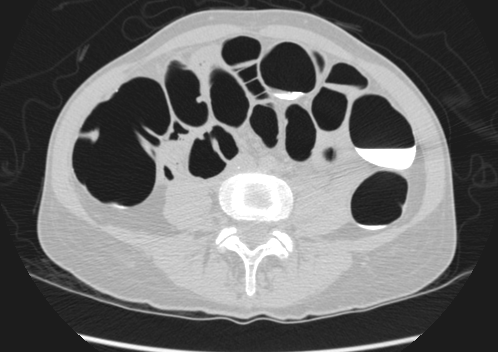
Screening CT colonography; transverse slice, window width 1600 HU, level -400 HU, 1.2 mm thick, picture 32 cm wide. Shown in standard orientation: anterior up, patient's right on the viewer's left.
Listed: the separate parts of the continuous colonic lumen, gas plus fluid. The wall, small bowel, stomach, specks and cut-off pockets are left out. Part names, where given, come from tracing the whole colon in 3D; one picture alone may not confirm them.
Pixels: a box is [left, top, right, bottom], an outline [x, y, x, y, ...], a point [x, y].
The fluid lies against the back wall of the bowel, so the patient is supine (face up).
The slice lies about 1 cm above the iliac crests. The open lumen of the colon shows in 4 places.
Ascending colon near the cecum, on the patient's right, at [73, 78, 169, 205]: 4.3 cm wide, gas-filled, no fluid. Transverse colon, near the midline, at [260, 43, 314, 99]: 3.2 cm wide, 10% of it is fluid, tagged bright, near 590 HU, up to 8 mm deep, fluid at [272, 87, 304, 99]. Transverse colon, on the patient's left, at [350, 95, 414, 168]: 3.7 cm wide, 30% of it is fluid, tagged bright, near 1420 HU, up to 16 mm deep, fluid at [356, 145, 414, 168]. Descending colon near the sigmoid colon, on the patient's left, at [351, 172, 406, 228]: 3.0 cm wide, about 5% fluid, contrast-tagged, about 790 HU, up to 3 mm deep, fluid at [360, 224, 385, 228].